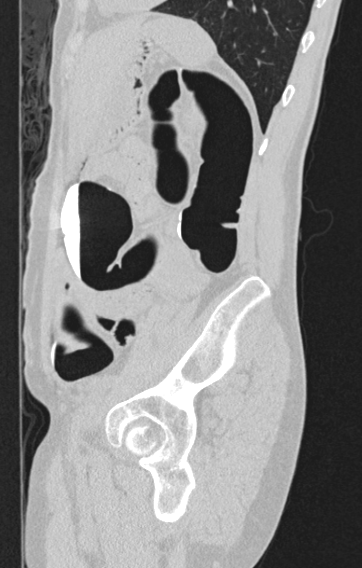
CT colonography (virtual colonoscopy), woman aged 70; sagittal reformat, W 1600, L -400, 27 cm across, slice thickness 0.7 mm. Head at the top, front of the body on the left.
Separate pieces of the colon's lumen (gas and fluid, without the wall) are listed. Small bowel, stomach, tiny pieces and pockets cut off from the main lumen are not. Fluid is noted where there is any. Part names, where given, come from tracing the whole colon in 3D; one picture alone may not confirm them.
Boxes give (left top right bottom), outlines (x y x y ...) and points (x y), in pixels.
The fluid lies against the front wall of the bowel, so the patient is prone (lying on the front).
The plane lies 7 cm left of the midline. 5 separate pieces of colon lumen.
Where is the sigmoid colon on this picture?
Outline (68 309 73 310 78 316 82 328 99 338 112 354 111 361 102 369 75 379 65 379 60 376 55 368 55 361 52 360 52 349 54 349 55 359 57 346 62 347 63 355 91 346 89 342 80 339 76 332 65 328 64 319), 1.9 cm wide, gas-filled; some tagged residue lies along the wall.
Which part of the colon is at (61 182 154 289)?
Transverse colon, 5.0 cm wide, about 20% fluid, tagged bright, near 1840 HU, up to 15 mm deep, fluid at (61 185 80 274).
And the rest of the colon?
Left colic (splenic) flexure, outline (174 70 176 72 179 94 166 109 170 114 169 119 161 121 156 120 153 118 153 110 149 104 150 93 164 73), 1.8 cm wide.
Transverse colon near the left colic (splenic) flexure, (153 124 187 202), 2.2 cm wide.
Descending colon near the left colic (splenic) flexure, outline (183 70 208 73 229 86 250 120 251 154 235 210 237 221 220 223 235 230 234 256 218 272 210 270 202 261 200 250 191 248 176 232 178 224 182 224 178 213 191 205 205 161 201 149 208 126 195 92 183 79), 3.7 cm wide, under 5% fluid, contrast-tagged, about 740 HU, up to 4 mm deep, fluid at (176 225 181 235).